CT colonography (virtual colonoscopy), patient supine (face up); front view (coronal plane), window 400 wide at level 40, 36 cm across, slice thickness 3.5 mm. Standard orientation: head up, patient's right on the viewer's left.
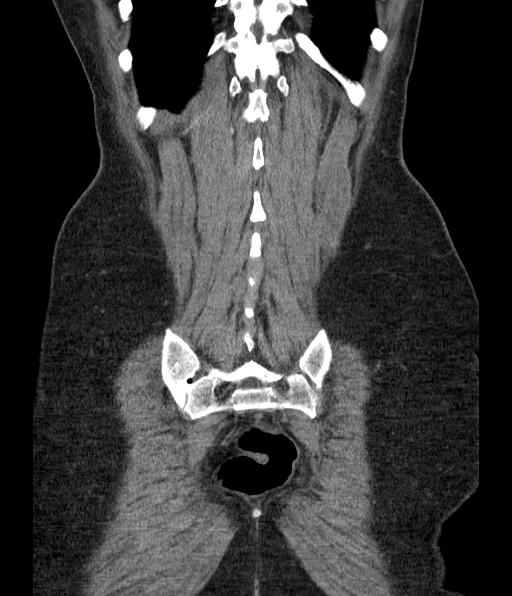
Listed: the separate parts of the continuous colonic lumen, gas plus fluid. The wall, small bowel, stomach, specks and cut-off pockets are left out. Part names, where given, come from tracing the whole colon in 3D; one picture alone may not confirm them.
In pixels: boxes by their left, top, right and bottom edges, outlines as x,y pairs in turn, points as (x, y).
One piece of colon lumen.
Rectum near the sigmoid colon, near the midline, at outline (255,434,274,441,285,439,290,442,295,455,289,462,285,477,277,484,257,491,247,491,226,484,228,475,223,472,240,458,246,458,258,466,267,466,272,462,272,456,267,451,244,445,249,437): 2.1 cm wide, gas only.